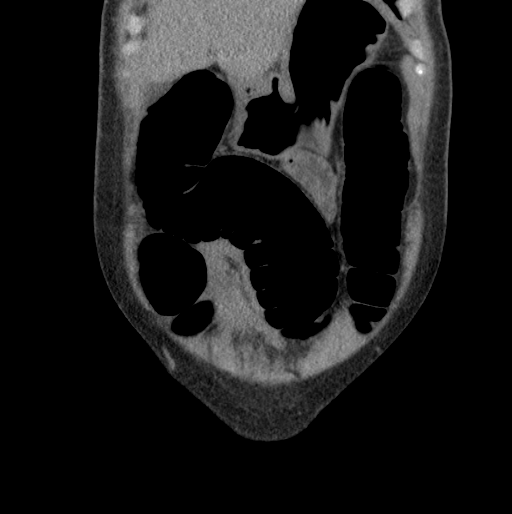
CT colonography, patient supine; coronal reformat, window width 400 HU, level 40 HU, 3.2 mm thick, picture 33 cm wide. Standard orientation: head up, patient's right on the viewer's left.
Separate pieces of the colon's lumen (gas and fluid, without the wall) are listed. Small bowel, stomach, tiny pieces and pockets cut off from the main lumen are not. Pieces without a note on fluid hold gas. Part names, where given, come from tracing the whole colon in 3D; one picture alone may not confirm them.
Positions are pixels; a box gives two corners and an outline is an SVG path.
Colon lumen: 6 pieces.
1. Transverse colon, across the midline: outline M191 76L221 82L230 108L207 160L178 163L187 170L200 168L178 194L193 192L207 168L226 157L259 163L291 183L321 221L331 243L326 250L336 262L333 296L311 319L308 332L289 333L268 318L280 307L263 305L259 293L268 288L256 287L252 272L271 263L251 266L246 257L263 237L240 246L231 240L236 228L224 236L219 225L217 236L203 239L200 232L193 241L150 220L139 182L144 124Z; 4.5 cm wide.
2. Cecum near the ascending colon, on the patient's right: x1=142 y1=236 x2=204 y2=312; 3.8 cm wide.
3. Cecum, on the patient's right: outline M199 304H204L205 308L201 318L192 327L187 328L186 330L184 328L179 330L176 327L178 319L184 313L198 306Z; 1.0 cm wide.
4. Transverse colon near the splenic flexure, on the patient's left: x1=343 y1=70 x2=406 y2=271; 3.7 cm wide.
5. Transverse colon, on the patient's left: x1=349 y1=269 x2=392 y2=305; 1.9 cm wide.
6. Transverse colon, on the patient's left: x1=358 y1=306 x2=381 y2=318; 0.6 cm wide.